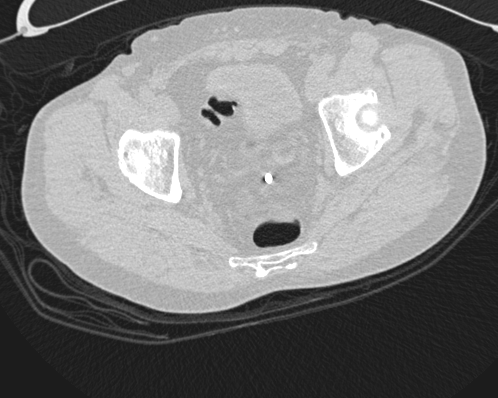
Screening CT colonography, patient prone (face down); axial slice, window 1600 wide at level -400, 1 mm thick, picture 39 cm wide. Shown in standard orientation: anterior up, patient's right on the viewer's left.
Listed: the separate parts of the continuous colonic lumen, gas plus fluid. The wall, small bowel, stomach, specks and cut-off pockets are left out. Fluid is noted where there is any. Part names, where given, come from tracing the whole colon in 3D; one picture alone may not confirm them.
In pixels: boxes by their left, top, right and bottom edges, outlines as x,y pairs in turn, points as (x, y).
Level: about 12 cm below the iliac crests. The open lumen of the colon shows in 3 places.
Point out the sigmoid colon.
Near the midline, (l=202, t=110, r=219, b=124), 0.5 cm wide; near the midline, outline (212,98,219,103,234,102,235,105,230,105,232,112,230,114,223,114,214,109,209,104,209,101), 0.9 cm wide.
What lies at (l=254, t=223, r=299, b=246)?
Rectosigmoid region, 1.7 cm wide.